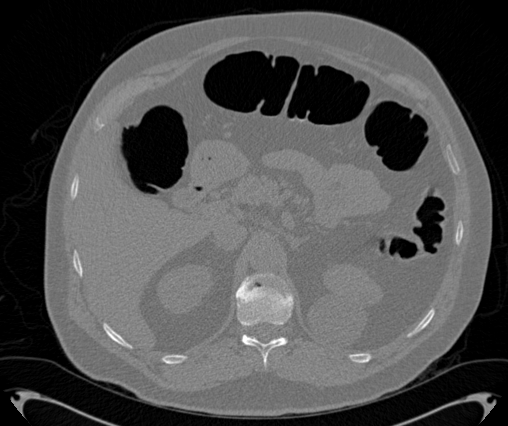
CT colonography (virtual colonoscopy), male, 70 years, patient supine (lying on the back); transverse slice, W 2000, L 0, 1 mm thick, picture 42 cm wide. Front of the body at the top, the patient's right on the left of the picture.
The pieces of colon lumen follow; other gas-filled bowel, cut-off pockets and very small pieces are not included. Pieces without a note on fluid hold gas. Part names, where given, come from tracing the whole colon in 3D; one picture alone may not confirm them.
Positions are pixels; a box gives two corners and an outline is an SVG path.
The slice lies about 14 cm above the top of the iliac crests. 6 separate pieces of colon lumen.
Right colic (hepatic) flexure, on the patient's right, at x1=122 y1=106 x2=187 y2=193: 4.9 cm wide. Transverse colon, near the midline, at x1=204 y1=51 x2=298 y2=115: 4.5 cm wide. Transverse colon, on the patient's left, at x1=288 y1=65 x2=368 y2=123: 4.3 cm wide. Transverse colon near the splenic flexure, on the patient's left, at x1=365 y1=102 x2=427 y2=170: 3.7 cm wide. Descending colon, on the patient's left, at x1=390 y1=239 x2=416 y2=257: 1.3 cm wide. Descending colon, on the patient's left, at outline M427 197L438 198L443 204L442 209L436 211L443 218L434 222L441 229L440 240L435 241L431 245L436 249L434 252L425 249L423 240L414 231V228H420L422 226V222L418 218L417 212Z: 1.7 cm wide.
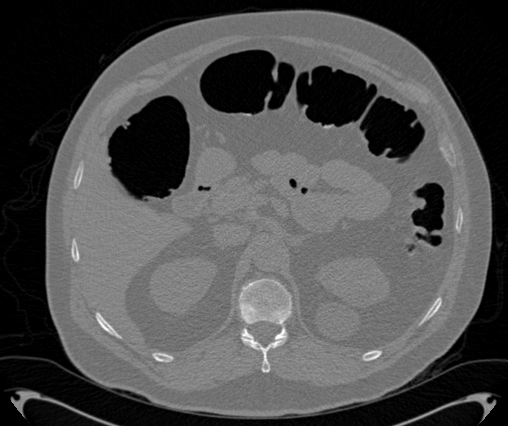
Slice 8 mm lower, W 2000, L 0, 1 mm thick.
Colon lumen: 6 pieces.
Right colic (hepatic) flexure, on the patient's right, at x1=109 y1=96 x2=188 y2=198: 5.9 cm wide. Transverse colon, near the midline, at x1=201 y1=50 x2=293 y2=113: 4.7 cm wide. Transverse colon, on the patient's left, at x1=297 y1=66 x2=376 y2=125: 4.2 cm wide. Transverse colon, on the patient's left, at x1=360 y1=97 x2=423 y2=157: 3.6 cm wide. Descending colon, on the patient's left, at x1=412 y1=183 x2=443 y2=231: 1.7 cm wide. Descending colon, on the patient's left, at x1=429 y1=236 x2=440 y2=245: 0.8 cm wide.
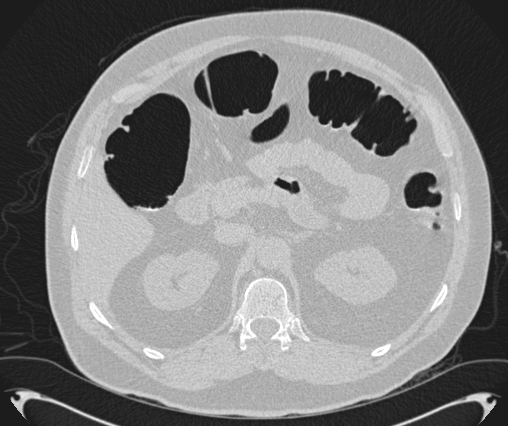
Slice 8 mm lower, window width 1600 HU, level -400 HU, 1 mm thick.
The open lumen of the colon shows in 5 places.
Right colic (hepatic) flexure, on the patient's right, at x1=105 y1=94 x2=189 y2=207: 5.8 cm wide. Transverse colon, on the patient's right, at outline M201 72L210 107L199 98L195 90V80Z: 0.9 cm wide. Transverse colon, near the midline, at x1=208 y1=51 x2=277 y2=116: 4.6 cm wide. Transverse colon, on the patient's left, at outline M332 70H337L341 77L350 73L365 79L373 84L374 90L379 87L376 101L388 95L395 99L403 114L409 112L404 120H415L408 140L391 154L381 155L376 153V142L367 148L352 135L361 114L349 124L343 121L337 127L332 126L331 119L321 123L309 108V82L319 72H325L327 81Z: 3.7 cm wide. Descending colon, on the patient's left, at x1=405 y1=173 x2=440 y2=207: 1.9 cm wide.